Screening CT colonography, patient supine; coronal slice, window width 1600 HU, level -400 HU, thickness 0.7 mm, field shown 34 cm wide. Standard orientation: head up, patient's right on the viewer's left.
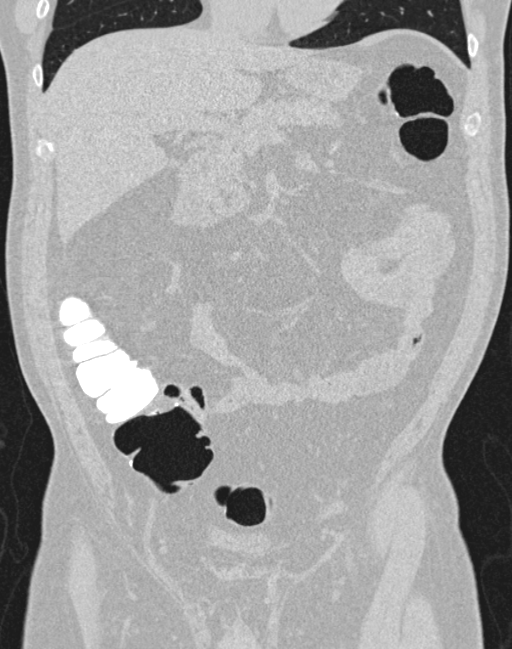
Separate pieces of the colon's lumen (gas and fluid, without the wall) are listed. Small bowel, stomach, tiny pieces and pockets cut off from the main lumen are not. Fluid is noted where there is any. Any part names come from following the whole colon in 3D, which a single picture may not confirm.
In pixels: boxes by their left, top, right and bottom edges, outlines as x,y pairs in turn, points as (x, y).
Colon lumen: 5 pieces.
1. Loop of colon, on the patient's right: outline (72,297,87,305,88,320,103,326,104,332,96,339,113,343,127,360,136,362,137,368,148,368,157,385,157,392,126,420,108,420,97,406,100,396,91,396,82,388,77,373,85,366,73,359,77,346,64,338,72,326,60,320,63,301); 3.2 cm wide; fluid-filled, almost no gas, contrast-tagged, about 1400 HU.
2. Loop of colon, on the patient's right: outline (175,407,182,408,199,425,194,437,205,436,209,441,204,449,212,455,197,477,172,480,170,484,177,488,170,492,133,466,141,447,125,454,115,443,115,433,131,419,157,416); 3.8 cm wide; gas-filled; some tagged residue lies along the wall.
3. Loop of colon, near the midline: (l=216, t=487, r=264, b=525); 2.3 cm wide.
4. Loop of colon, on the patient's left: (l=389, t=66, r=452, b=116); 2.9 cm wide.
5. Loop of colon, on the patient's left: (l=400, t=118, r=446, b=159); 2.6 cm wide.